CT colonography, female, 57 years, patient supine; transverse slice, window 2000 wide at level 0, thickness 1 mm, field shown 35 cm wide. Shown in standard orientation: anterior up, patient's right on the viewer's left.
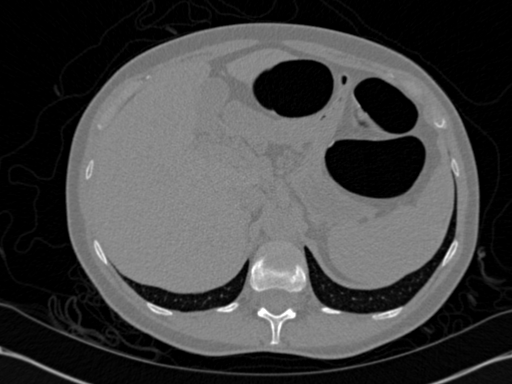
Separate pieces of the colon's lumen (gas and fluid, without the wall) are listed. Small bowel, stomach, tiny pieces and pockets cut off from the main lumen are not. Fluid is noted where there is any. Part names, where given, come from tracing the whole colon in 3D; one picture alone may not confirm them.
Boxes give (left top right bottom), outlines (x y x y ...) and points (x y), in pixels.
Height: about 14 cm above the top of the iliac crests. The open lumen of the colon shows in 3 places.
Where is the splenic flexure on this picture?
On the patient's left, outline (370 78 380 79 394 87 414 105 417 116 411 128 403 132 385 130 363 109 354 91 362 81), 2.7 cm wide.
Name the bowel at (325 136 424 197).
Descending colon near the splenic flexure, 3.9 cm wide.
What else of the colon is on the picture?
Transverse colon, near the midline, (254 60 332 116), 3.8 cm wide.